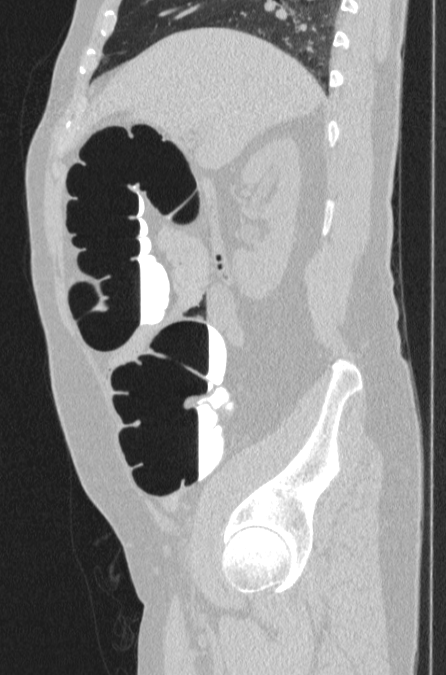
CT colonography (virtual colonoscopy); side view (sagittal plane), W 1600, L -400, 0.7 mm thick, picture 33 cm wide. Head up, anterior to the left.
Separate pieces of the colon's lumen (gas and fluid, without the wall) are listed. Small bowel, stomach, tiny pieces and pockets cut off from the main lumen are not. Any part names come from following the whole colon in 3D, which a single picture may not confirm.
Positions are pixels; a box gives two corners and an outline is an SVG path.
Position: supine (face up), as the fluid layers on the back side.
The plane lies 7 cm right of the midline. The open lumen of the colon shows in 3 places.
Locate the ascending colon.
Stretch from the ascending colon to the cecum, x1=112 y1=322 x2=226 y2=494, 5.3 cm wide, fluid fills about 20%, tagged (1130 HU), up to 22 mm deep, fluid at x1=205 y1=326 x2=226 y2=375, x1=205 y1=378 x2=222 y2=390 and x1=195 y1=408 x2=223 y2=479; outline M195 194L198 201V207L194 218L184 223L173 220V217L177 212L185 206Z, 1.1 cm wide, filled with gas.
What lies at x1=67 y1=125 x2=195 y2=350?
Transverse colon running into the right colic (hepatic) flexure, 4.4 cm wide, fluid fills about 10%, tagged bright, near 1190 HU, up to 25 mm deep, fluid at x1=136 y1=195 x2=143 y2=215 and x1=135 y1=219 x2=168 y2=326.